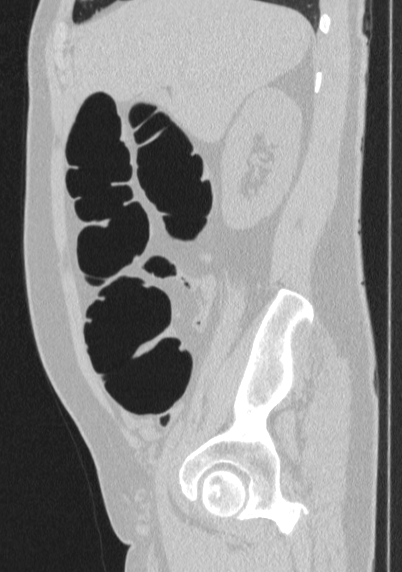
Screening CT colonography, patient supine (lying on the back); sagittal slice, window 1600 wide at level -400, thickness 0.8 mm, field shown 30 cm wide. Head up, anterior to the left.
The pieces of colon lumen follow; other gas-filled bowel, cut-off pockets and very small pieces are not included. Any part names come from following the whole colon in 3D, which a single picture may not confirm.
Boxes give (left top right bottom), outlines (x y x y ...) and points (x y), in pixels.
The plane lies 7 cm right of the midline. The open lumen of the colon shows in 3 places.
Transverse colon near the right colic (hepatic) flexure at outline (96 93 106 94 114 103 120 123 118 139 128 151 131 167 127 180 109 183 129 187 131 197 122 204 140 205 146 215 148 237 142 251 134 254 129 263 108 277 96 277 102 282 92 284 87 278 93 276 79 264 78 237 87 227 106 228 111 219 84 220 78 215 75 203 82 197 70 194 66 176 69 169 79 166 69 163 66 148 81 107): 3.8 cm wide, gas only. Cecum near the ascending colon at (84 276 191 413): 4.5 cm wide, almost all gas. Ascending colon near the right colic (hepatic) flexure at outline (140 104 155 107 148 119 162 113 183 133 191 145 189 154 200 158 213 181 205 223 192 238 177 237 168 231 163 217 170 214 157 208 140 183 138 149 158 138 166 128 137 142 135 132 148 119 133 126 129 117 132 108): 4.6 cm wide, almost all gas.